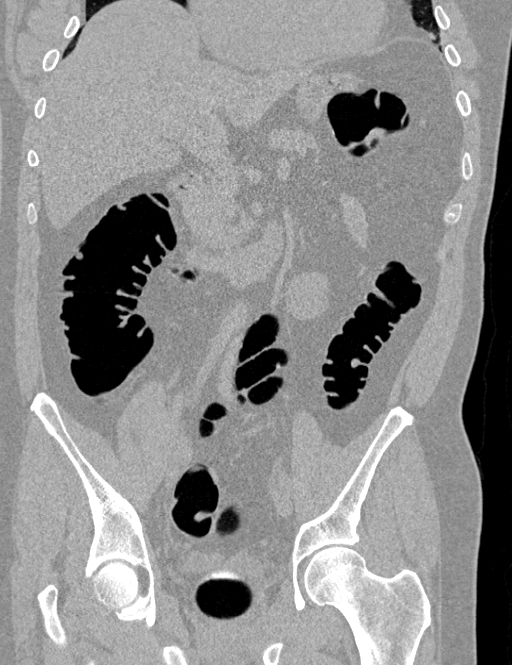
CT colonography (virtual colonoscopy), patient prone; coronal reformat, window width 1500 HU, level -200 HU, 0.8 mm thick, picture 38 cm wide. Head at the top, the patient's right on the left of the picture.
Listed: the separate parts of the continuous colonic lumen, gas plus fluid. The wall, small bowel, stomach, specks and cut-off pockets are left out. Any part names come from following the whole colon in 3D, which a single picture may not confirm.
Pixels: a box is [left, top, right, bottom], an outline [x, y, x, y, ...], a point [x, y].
Colon lumen: 6 pieces.
Stretch from the hepatic flexure to the cecum, on the patient's right, at outline [141, 195, 167, 212, 175, 244, 167, 248, 156, 233, 164, 251, 160, 262, 153, 266, 146, 253, 141, 262, 148, 272, 130, 266, 145, 276, 143, 285, 131, 283, 139, 295, 120, 287, 114, 293, 135, 299, 134, 308, 113, 305, 128, 313, 117, 315, 116, 327, 138, 315, 144, 324, 135, 335, 148, 328, 152, 344, 120, 383, 90, 395, 71, 368, 72, 360, 81, 358, 71, 352, 65, 333, 70, 327, 61, 314, 64, 300, 74, 295, 64, 284, 76, 277, 63, 271, 74, 256, 84, 258, 81, 247, 111, 207, 125, 211, 124, 204]: 4.2 cm wide, gas-filled, no fluid. Sigmoid colon, on the patient's right, at [172, 470, 217, 535]: 2.8 cm wide, gas only. Rectum at [197, 580, 249, 617]: 2.7 cm wide, gas-filled; some tagged residue lies along the wall. Upper rectum or lowest sigmoid colon, near the midline, at [218, 511, 236, 530]: 0.6 cm wide, filled with gas. Descending colon, on the patient's left, at outline [391, 262, 419, 285, 419, 298, 387, 322, 392, 328, 385, 341, 373, 336, 380, 344, 375, 352, 362, 345, 371, 354, 368, 362, 350, 360, 352, 368, 367, 368, 358, 379, 364, 384, 353, 400, 334, 408, 328, 396, 339, 394, 324, 385, 335, 378, 323, 375, 323, 365, 333, 363, 327, 358, 329, 346, 359, 306, 371, 306, 369, 294, 395, 308, 376, 285]: 2.3 cm wide, no fluid. Splenic flexure, on the patient's left, at outline [370, 89, 376, 92, 373, 103, 377, 110, 381, 104, 381, 93, 400, 99, 405, 109, 399, 119, 400, 127, 391, 130, 374, 126, 359, 141, 349, 139, 346, 145, 341, 144, 328, 114, 329, 102, 340, 94, 360, 97]: 3.2 cm wide, no fluid.